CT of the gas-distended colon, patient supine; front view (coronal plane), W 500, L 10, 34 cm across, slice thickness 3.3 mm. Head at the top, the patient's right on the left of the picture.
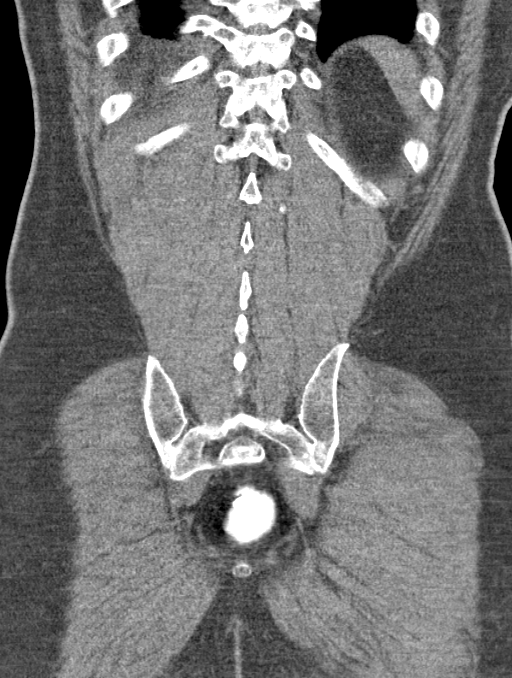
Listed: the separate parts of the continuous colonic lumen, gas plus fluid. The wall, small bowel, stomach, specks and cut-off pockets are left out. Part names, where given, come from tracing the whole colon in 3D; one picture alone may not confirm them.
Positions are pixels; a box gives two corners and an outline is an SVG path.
One piece of colon lumen.
1. Rectum, near the midline: x1=224 y1=487 x2=275 y2=542; 3.0 cm wide; filled with fluid, contrast-tagged, about 550 HU.